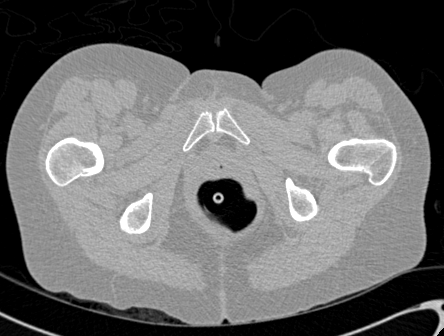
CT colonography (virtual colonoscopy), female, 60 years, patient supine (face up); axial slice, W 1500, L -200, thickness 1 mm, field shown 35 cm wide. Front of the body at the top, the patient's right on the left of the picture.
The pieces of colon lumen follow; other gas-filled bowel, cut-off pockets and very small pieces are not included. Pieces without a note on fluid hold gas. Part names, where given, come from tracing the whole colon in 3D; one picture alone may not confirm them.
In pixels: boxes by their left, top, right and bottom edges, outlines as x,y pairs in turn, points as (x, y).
Height: about 15 cm below the top of the iliac crests. One piece of colon lumen.
Rectum, near the midline, at outline (224,179,235,181,240,186,243,197,255,205,254,216,240,229,233,230,210,211,204,203,202,205,199,201,199,189,204,183): 2.8 cm wide.